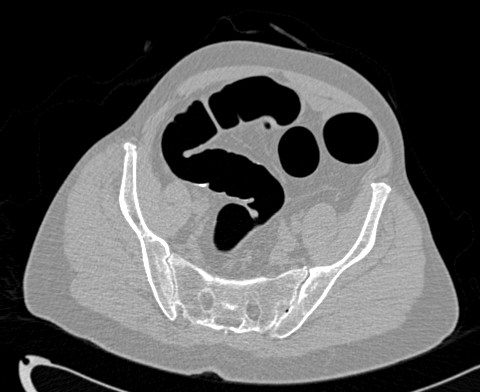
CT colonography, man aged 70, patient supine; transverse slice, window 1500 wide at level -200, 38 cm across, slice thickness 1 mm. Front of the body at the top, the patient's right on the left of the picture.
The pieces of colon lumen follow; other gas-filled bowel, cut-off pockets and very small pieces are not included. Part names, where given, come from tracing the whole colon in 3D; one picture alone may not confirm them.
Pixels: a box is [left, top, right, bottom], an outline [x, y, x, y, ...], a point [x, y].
Height: about 7 cm below the top of the iliac crests. The open lumen of the colon shows in 4 places.
Colonic loop, near the midline, at outline [195, 101, 202, 104, 216, 131, 181, 155, 189, 158, 216, 149, 240, 155, 262, 166, 283, 192, 281, 206, 265, 221, 253, 225, 229, 249, 219, 249, 214, 240, 219, 212, 226, 205, 235, 204, 245, 208, 255, 220, 259, 212, 248, 205, 255, 198, 229, 195, 210, 188, 208, 181, 179, 177, 163, 154, 162, 139, 167, 126]: 3.1 cm wide, gas, with bright residue at its wall. Colonic loop, across the midline, at [209, 76, 299, 128]: 3.1 cm wide, no fluid. Colonic loop, on the patient's left, at [278, 127, 318, 176]: 3.1 cm wide, no fluid. Colonic loop, on the patient's left, at [324, 113, 377, 163]: 3.9 cm wide, no fluid.